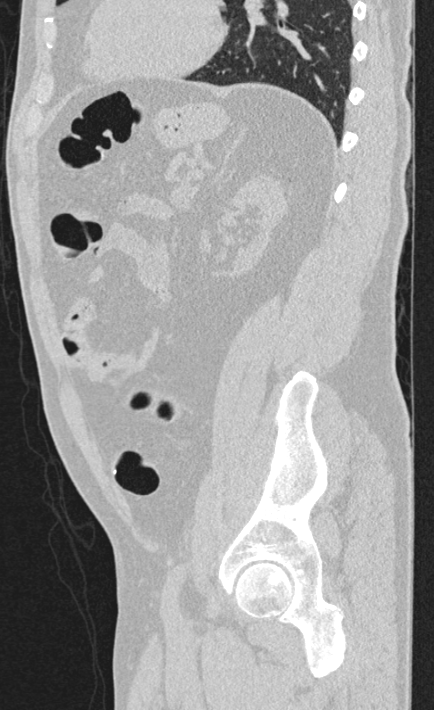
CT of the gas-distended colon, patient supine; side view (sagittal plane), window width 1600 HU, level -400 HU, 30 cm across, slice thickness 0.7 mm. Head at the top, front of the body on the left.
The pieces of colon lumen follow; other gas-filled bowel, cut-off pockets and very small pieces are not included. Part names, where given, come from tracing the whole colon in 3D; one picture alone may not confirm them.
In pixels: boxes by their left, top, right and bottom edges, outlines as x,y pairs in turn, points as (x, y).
The plane lies 6 cm left of the midline. Colon lumen: 5 pieces.
1. Colon: (l=51, t=214, r=101, b=249); 2.0 cm wide; gas only.
2. Colon: outline (119,91,139,116,138,121,130,124,127,139,116,140,113,132,106,128,101,134,109,139,110,145,108,148,98,144,94,147,99,152,97,159,81,166,66,162,59,150,61,141,70,137,82,139,72,131,75,119,82,119,84,110,96,100); 2.4 cm wide; gas only.
3. Colon: (l=116, t=452, r=158, b=494); 1.9 cm wide; gas only.
4. Colon: (l=132, t=394, r=147, b=407); 0.9 cm wide; no fluid.
5. Colon: (l=159, t=404, r=170, b=417); 0.8 cm wide; no fluid.